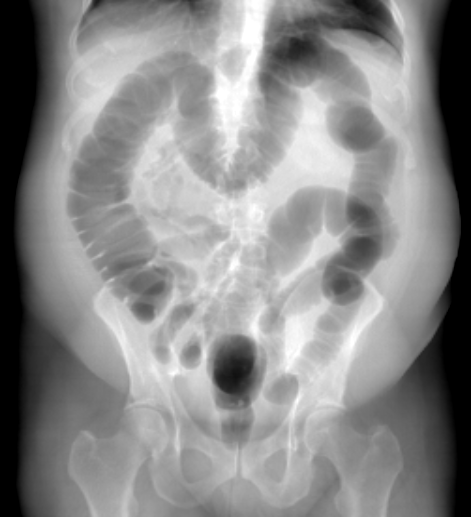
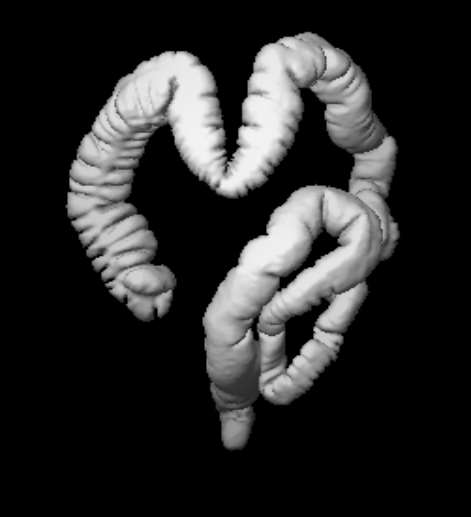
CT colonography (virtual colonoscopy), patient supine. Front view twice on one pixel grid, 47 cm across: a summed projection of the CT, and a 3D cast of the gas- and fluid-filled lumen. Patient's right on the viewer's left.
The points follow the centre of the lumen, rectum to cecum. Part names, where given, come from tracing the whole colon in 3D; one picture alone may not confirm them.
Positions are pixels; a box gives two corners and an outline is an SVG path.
Rectum: (x=228, y=441), (x=230, y=406), (x=228, y=392), (x=234, y=386).
Upper rectum or lowest sigmoid colon: (x=234, y=386), (x=241, y=370), (x=232, y=356).
Sigmoid colon: (x=232, y=356), (x=225, y=334), (x=237, y=302), (x=257, y=273), (x=285, y=248), (x=298, y=221), (x=318, y=210), (x=357, y=220), (x=362, y=250), (x=333, y=274), (x=301, y=295), (x=274, y=312), (x=270, y=335), (x=270, y=370), (x=285, y=390), (x=306, y=362), (x=325, y=337), (x=336, y=313).
Junction of the sigmoid and descending colon: (x=336, y=313), (x=351, y=289), (x=339, y=281), (x=343, y=264).
Descending colon: (x=343, y=264), (x=373, y=247), (x=373, y=216), (x=374, y=189), (x=380, y=156), (x=363, y=134), (x=356, y=118), (x=344, y=84), (x=337, y=78).
Splenic flexure: (x=337, y=78), (x=309, y=58), (x=282, y=66).
Transverse colon: (x=282, y=66), (x=274, y=98), (x=268, y=137), (x=246, y=167), (x=214, y=172), (x=198, y=137), (x=191, y=98), (x=185, y=80).
Hepatic flexure: (x=185, y=80), (x=149, y=93), (x=132, y=110).
Ascending colon: (x=132, y=110), (x=115, y=140), (x=98, y=169), (x=102, y=201), (x=112, y=230).
Upper cecum or lowest ascending colon: (x=112, y=230), (x=125, y=262).
Cecum: (x=125, y=262), (x=145, y=283).
Length along the centre, lowest rectum to cecum: 190 cm. Lumen volume: 2,870 mL gas, 60 mL fluid. Most fluid lies in the ascending colon (30 mL). Widest in the upper rectum or lowest sigmoid colon, 4.3 cm. Above the iliac crests, the splenic flexure rises 21 cm and the hepatic flexure 17 cm. The sigmoid colon loops up to 6 cm above the iliac crests.